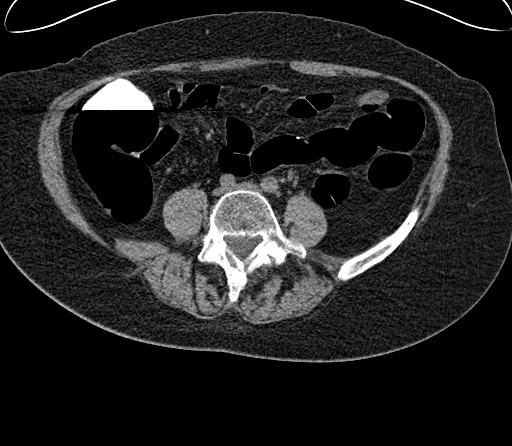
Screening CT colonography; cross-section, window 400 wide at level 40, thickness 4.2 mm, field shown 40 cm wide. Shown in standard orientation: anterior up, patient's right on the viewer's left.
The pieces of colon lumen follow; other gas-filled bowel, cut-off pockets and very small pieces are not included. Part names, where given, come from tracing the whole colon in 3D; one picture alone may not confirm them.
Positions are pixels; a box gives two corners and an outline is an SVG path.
Patient prone: fluid settles along the anterior wall.
Level: about 1 cm below the iliac crests. 3 separate pieces of colon lumen.
1. Colon, on the patient's right: x1=75 y1=80 x2=156 y2=219; 4.5 cm wide; 20% of it is fluid, tagged (780 HU), up to 25 mm deep, fluid at x1=83 y1=80 x2=152 y2=111.
2. Colon, on the patient's left: outline M395 102L415 105L422 115L420 135L408 149L377 143L369 156L352 164H338L322 153L300 161L280 162L263 171L254 168L252 157L267 142L293 137L309 148L321 134L332 130L348 132L354 122L368 115L381 114L391 120L394 117L389 108Z; 2.6 cm wide; gas-filled, no fluid.
3. Colon, on the patient's left: x1=370 y1=155 x2=409 y2=186; 2.4 cm wide; no fluid.
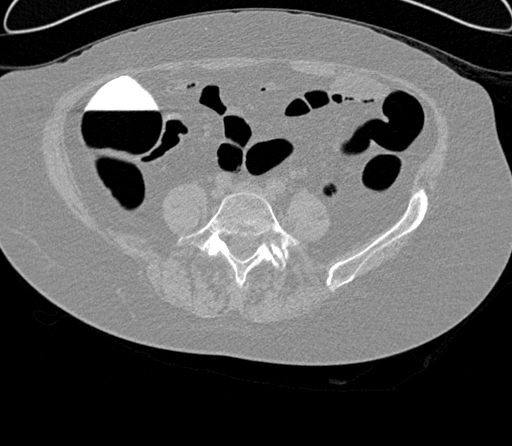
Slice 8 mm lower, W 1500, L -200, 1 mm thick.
The open lumen of the colon shows in 5 places.
1. Colon, on the patient's right: x1=82 y1=76 x2=161 y2=153; 5.3 cm wide; 40% of it is fluid, contrast-tagged, about 790 HU, up to 28 mm deep, fluid at x1=86 y1=76 x2=157 y2=111.
2. Colon, on the patient's right: x1=97 y1=158 x2=143 y2=208; 2.6 cm wide; no fluid.
3. Colon, near the midline: x1=246 y1=139 x2=291 y2=174; 2.2 cm wide; gas only.
4. Colon, on the patient's left: outline M399 91L412 96L421 107L423 121L416 136L402 150L386 148L369 138L368 145L361 151H345L346 144L367 122L376 119L389 122L388 116L383 112V104L390 94Z; 2.7 cm wide; filled with gas.
5. Colon, on the patient's left: x1=363 y1=155 x2=400 y2=189; 2.4 cm wide; no fluid.
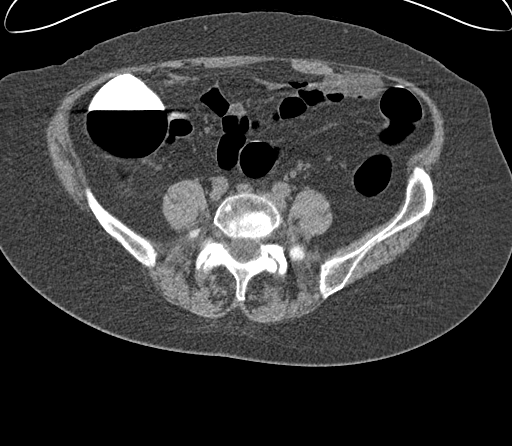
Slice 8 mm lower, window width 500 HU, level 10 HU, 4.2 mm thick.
The open lumen of the colon shows in 5 places.
1. Colon, on the patient's right: x1=88 y1=74 x2=165 y2=156; 5.7 cm wide; fluid fills about 40%, tagged (780 HU), up to 30 mm deep, fluid at x1=89 y1=74 x2=163 y2=112.
2. Colon, near the midline: x1=241 y1=143 x2=274 y2=176; 2.4 cm wide; gas only.
3. Colon, on the patient's left: x1=356 y1=156 x2=389 y2=193; 2.4 cm wide; gas only.
4. Colon, on the patient's left: x1=381 y1=89 x2=420 y2=119; 2.3 cm wide; gas only.
5. Colon, on the patient's left: x1=387 y1=123 x2=410 y2=139; 1.1 cm wide; gas only.